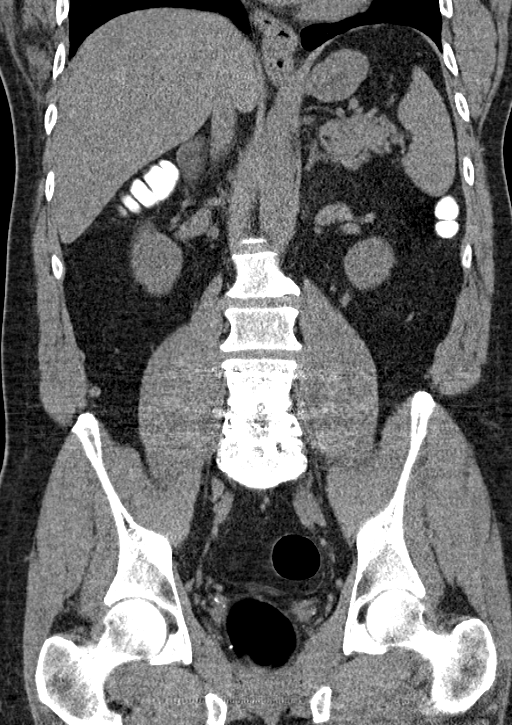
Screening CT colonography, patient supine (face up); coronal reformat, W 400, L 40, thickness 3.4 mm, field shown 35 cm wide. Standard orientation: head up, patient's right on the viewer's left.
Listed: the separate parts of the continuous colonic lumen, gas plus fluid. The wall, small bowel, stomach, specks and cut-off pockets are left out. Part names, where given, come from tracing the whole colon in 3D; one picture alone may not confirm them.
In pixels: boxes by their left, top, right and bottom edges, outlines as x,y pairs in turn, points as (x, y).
Colon lumen: 4 pieces.
1. Right colic (hepatic) flexure running into the ascending colon, on the patient's right: outline (162,161,170,162,175,168,176,174,172,187,166,195,151,203,144,204,138,201,132,193,134,183,140,181,146,186,146,176,153,167,158,167); 1.8 cm wide; filled with fluid, tagged bright, near 810 HU.
2. Rectum, near the midline: (l=230, t=604, r=291, b=656); 2.7 cm wide; gas only.
3. Rectosigmoid region: (l=275, t=536, r=318, b=578); 2.8 cm wide; gas only.
4. Descending colon, on the patient's left: (l=436, t=200, r=456, b=236); 1.3 cm wide; fluid-filled, almost no gas, contrast-tagged, about 1000 HU.